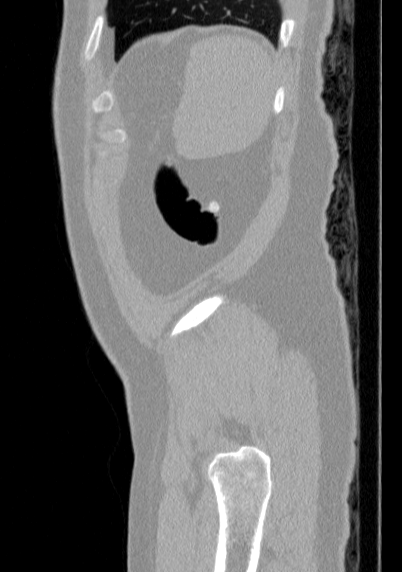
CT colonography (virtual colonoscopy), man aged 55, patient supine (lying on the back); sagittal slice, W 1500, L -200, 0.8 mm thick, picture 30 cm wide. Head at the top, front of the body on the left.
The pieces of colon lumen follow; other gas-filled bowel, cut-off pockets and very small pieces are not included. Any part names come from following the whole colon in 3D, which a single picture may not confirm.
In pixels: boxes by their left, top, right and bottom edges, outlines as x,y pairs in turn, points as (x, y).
The plane lies 13 cm left of the midline. The open lumen of the colon shows in one place.
1. Descending colon: outline (164,167,171,169,186,190,186,201,194,200,199,204,201,213,212,214,216,224,212,241,203,244,197,239,192,241,168,224,159,208,155,186,157,176); 2.4 cm wide; gas-filled, no fluid.